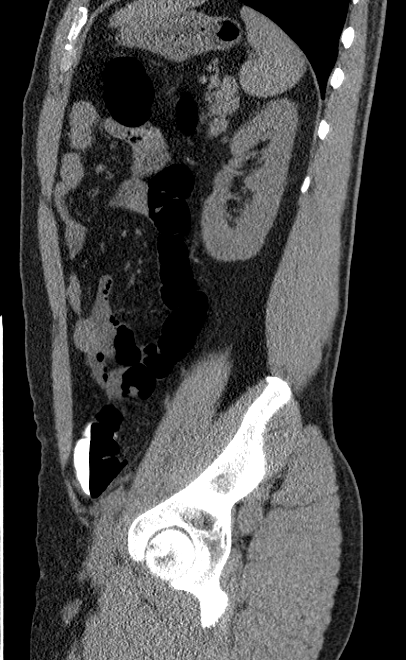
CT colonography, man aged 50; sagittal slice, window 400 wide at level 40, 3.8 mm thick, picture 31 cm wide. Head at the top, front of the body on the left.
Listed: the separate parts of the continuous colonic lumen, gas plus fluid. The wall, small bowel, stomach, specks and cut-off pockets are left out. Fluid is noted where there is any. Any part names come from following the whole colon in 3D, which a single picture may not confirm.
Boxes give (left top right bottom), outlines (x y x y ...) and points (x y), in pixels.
Position: prone (face down), as the fluid layers on the front side.
The plane lies 7 cm left of the midline. The open lumen of the colon shows in 2 places.
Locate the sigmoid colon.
Outline (108 411 112 411 116 417 109 431 115 449 98 457 102 462 115 459 121 467 101 490 88 495 78 478 74 463 75 448 78 442 87 436 85 433 88 427 105 423 100 418), 2.3 cm wide, about 35% fluid, tagged bright, near 610 HU, up to 14 mm deep, fluid at (74 427 92 495).
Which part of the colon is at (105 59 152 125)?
Left colic (splenic) flexure running into the transverse colon, 3.4 cm wide.